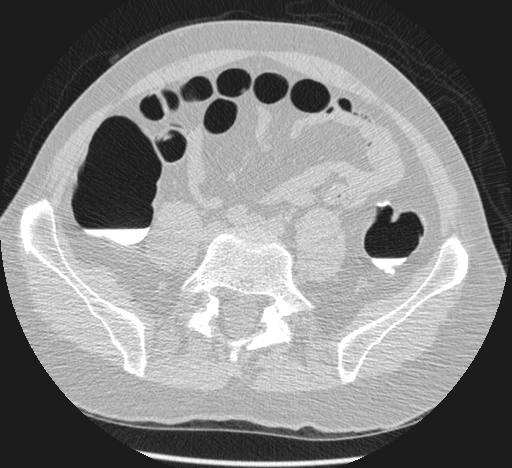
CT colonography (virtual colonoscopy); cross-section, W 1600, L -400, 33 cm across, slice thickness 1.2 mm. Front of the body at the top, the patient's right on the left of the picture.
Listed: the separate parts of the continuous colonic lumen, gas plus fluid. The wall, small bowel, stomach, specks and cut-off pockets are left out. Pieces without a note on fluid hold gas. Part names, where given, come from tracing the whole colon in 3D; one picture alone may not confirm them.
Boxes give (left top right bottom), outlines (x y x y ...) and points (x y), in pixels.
Patient supine: fluid settles along the back wall.
Height: about 3 cm below the top of the iliac crests. The open lumen of the colon shows in 2 places.
| Part | Side | Place | Width | Content |
| --- | --- | --- | --- | --- |
| cecum | on the patient's right | (72 116 160 243) | 4.8 cm | about 10% fluid, tagged (1250 HU), up to 11 mm deep, fluid at (85 227 147 243) |
| sigmoid-descending junction | on the patient's left | outline (387 206 392 212 389 216 390 223 396 222 401 214 410 212 415 214 422 227 422 233 417 234 415 247 390 270 375 264 365 248 367 232 376 222 381 212 379 211) | 2.8 cm | about 15% fluid, contrast-tagged, about 1040 HU, up to 10 mm deep, fluid at (370 255 404 270) |